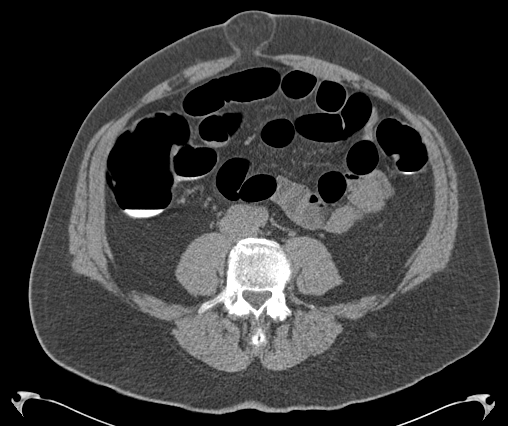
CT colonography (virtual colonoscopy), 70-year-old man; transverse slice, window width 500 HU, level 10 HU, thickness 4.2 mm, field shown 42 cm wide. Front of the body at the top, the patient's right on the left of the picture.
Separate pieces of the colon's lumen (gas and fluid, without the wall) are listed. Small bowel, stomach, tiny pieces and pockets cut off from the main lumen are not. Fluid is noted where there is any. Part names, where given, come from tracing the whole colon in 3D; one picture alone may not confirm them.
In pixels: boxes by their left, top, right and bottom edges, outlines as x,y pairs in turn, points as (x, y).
Position: supine (face up), as the fluid layers on the posterior side.
Height: at the top of the iliac crests. Colon lumen: 2 pieces.
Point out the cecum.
On the patient's right, outline (159,114,170,125,174,116,183,120,186,138,179,143,172,138,168,148,169,201,158,213,134,216,117,199,118,180,109,156,123,135,131,137,142,122,158,120), 4.5 cm wide, about 5% fluid, tagged bright, near 410 HU, up to 7 mm deep, fluid at (l=124, t=208, r=162, b=216).
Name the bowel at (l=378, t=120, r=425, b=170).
Descending colon near the sigmoid colon, 2.2 cm wide.